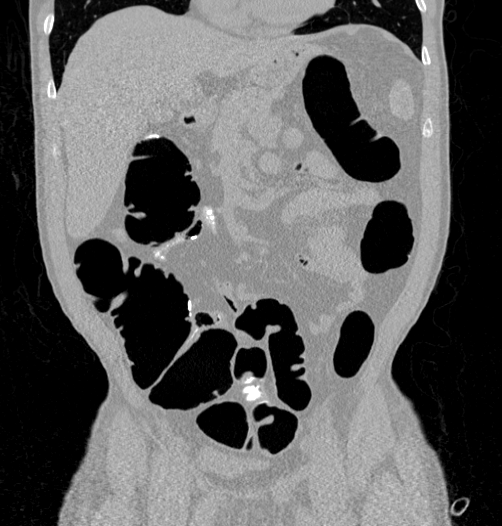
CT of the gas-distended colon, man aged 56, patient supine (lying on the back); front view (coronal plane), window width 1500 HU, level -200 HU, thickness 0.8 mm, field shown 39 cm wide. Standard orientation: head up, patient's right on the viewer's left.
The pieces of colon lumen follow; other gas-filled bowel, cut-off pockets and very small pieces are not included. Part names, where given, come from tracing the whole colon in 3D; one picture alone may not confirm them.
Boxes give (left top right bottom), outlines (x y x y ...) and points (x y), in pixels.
Colon lumen: 10 pieces.
1. Ascending colon, on the patient's right: outline (96 238 116 248 124 274 129 269 129 259 135 258 140 262 133 269 135 277 140 276 144 265 152 265 165 278 172 274 187 298 188 313 183 318 190 323 188 334 157 378 145 388 134 380 135 363 128 356 126 340 120 332 124 325 117 327 114 320 119 314 111 312 123 304 127 291 112 296 108 308 101 311 95 305 100 298 85 291 77 274 81 265 75 262 77 249); 4.8 cm wide; gas, with bright residue at its wall.
2. Ascending colon near the hepatic flexure, on the patient's right: (124 135 199 244); 4.5 cm wide; under 5% fluid, tagged (510 HU), fluid at (145 135 162 140).
3. Cecum, on the patient's right: outline (209 330 228 332 236 342 228 361 230 386 221 394 214 389 211 392 214 397 187 408 166 408 153 402 149 397 152 389 201 334); 3.7 cm wide; gas only.
4. Sigmoid colon, near the midline: (197 402 247 447); 3.1 cm wide; filled with gas.
5. Sigmoid colon, near the midline: (234 348 265 377); 1.7 cm wide; no fluid.
6. Sigmoid colon, on the patient's left: outline (264 299 285 305 296 324 294 334 300 337 303 345 298 355 302 361 292 363 289 369 304 369 295 379 303 381 310 392 308 402 301 409 291 407 278 395 269 337 279 332 281 325 267 323 263 335 256 339 235 324 248 306 254 310 257 302); 2.5 cm wide; no fluid.
7. Sigmoid colon, near the midline: outline (261 404 288 411 296 419 293 437 276 452 271 452 267 447 262 446 259 439 259 428 272 424 275 419 273 413 269 413 259 420 255 419 255 408); 2.1 cm wide; gas only.
8. Descending colon running into the splenic flexure, on the patient's left: outline (325 55 343 65 359 114 349 125 362 120 375 131 371 141 387 137 397 147 399 168 389 178 370 181 350 175 314 127 305 106 303 80 310 61); 3.6 cm wide; gas only.
9. Sigmoid colon near the descending colon, on the patient's left: (334 311 373 377); 2.6 cm wide; no fluid.
10. Descending colon, on the patient's left: (361 201 413 272); 3.7 cm wide; no fluid.